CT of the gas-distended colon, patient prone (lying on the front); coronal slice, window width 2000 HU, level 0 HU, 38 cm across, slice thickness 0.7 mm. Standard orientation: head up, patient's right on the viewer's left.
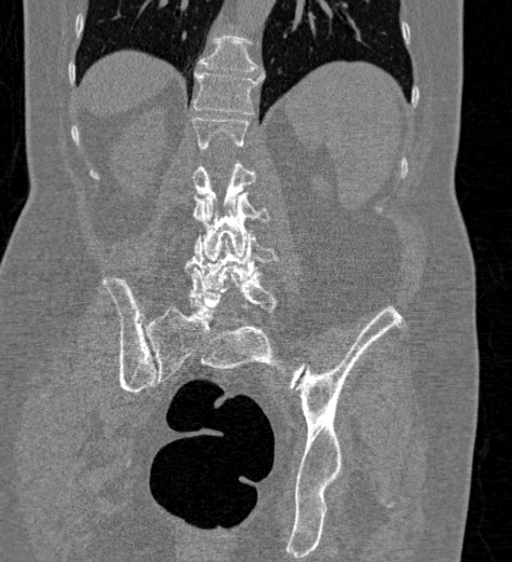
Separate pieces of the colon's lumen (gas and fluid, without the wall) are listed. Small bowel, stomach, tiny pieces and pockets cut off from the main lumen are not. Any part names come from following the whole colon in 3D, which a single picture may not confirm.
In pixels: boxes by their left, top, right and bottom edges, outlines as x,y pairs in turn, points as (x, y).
Colon lumen: one piece.
1. Loop of colon: (l=150, t=380, r=273, b=528); 6.1 cm wide; gas only.